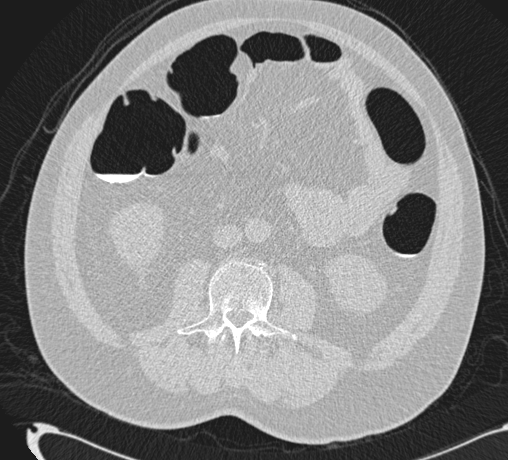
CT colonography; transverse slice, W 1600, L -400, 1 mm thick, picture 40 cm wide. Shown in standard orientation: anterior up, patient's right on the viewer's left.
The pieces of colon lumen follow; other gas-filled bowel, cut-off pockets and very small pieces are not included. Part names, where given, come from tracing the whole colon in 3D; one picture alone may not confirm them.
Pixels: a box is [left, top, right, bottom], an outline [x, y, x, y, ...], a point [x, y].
Position: supine, as the fluid layers on the back side.
Level: about 5 cm above the top of the iliac crests. The open lumen of the colon shows in 5 places.
Ascending colon, on the patient's right, at [91, 90, 184, 180]: 5.5 cm wide, fluid fills about 5%, contrast-tagged, about 1170 HU, up to 8 mm deep, fluid at [96, 171, 147, 180]. Transverse colon, on the patient's right, at [167, 35, 237, 116]: 4.4 cm wide, no fluid. Cecum-ascending junction, on the patient's right, at [189, 134, 196, 151]: 0.6 cm wide, gas only. Sigmoid colon, on the patient's left, at [366, 88, 424, 162]: 3.3 cm wide, gas only. Descending colon, on the patient's left, at [383, 193, 435, 257]: 3.4 cm wide, a little fluid, contrast-tagged, about 630 HU, up to 4 mm deep, fluid at [400, 253, 409, 257].